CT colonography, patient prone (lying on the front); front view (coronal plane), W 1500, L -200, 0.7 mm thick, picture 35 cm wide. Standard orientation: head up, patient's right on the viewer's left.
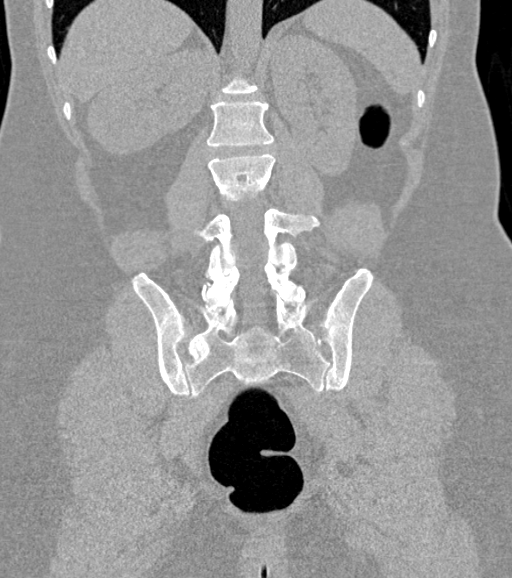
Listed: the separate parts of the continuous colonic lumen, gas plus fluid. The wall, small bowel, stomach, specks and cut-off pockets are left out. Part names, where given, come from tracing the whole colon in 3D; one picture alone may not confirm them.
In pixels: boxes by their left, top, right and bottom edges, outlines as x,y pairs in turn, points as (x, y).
2 separate pieces of colon lumen.
1. Rectum near the sigmoid colon, near the midline: (l=209, t=390, r=302, b=512); 3.7 cm wide; no fluid.
2. Descending colon near the left colic (splenic) flexure, on the patient's left: (l=360, t=107, r=388, b=147); 2.0 cm wide; no fluid.